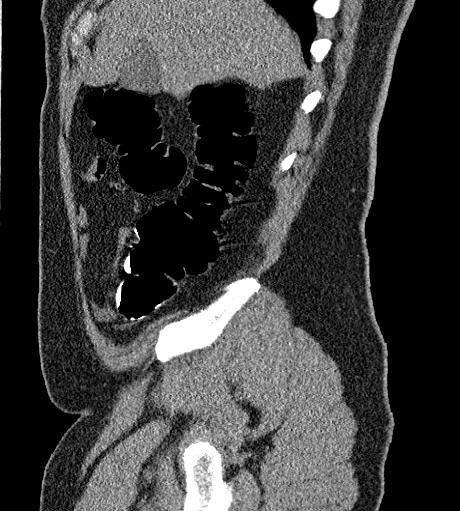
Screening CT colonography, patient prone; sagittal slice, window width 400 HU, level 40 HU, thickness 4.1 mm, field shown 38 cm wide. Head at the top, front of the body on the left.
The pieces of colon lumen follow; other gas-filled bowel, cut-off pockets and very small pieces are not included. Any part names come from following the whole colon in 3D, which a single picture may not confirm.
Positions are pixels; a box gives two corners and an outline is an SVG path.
The plane lies 12 cm right of the midline. Colon lumen: 4 pieces.
| Part | Place | Width | Content |
| --- | --- | --- | --- |
| transverse colon | outline M111 90L132 92L152 101L158 125L154 128L159 129V136L148 150L152 152L161 144L162 158H169L172 150L183 156L185 169L176 184L141 191L125 180L120 162L131 150L119 152L123 138L114 143L103 134L99 137L94 131L98 122L86 107L88 96L100 92L99 98L104 99Z | 3.9 cm | filled with gas |
| stretch from the ascending colon to the cecum | outline M180 197L220 212L209 227L216 255L200 271L190 272L182 265L181 277L162 271L173 289L170 294L138 317L128 316L117 305V292L127 277L142 276L139 270L125 267L128 257L144 242L132 241L138 240L134 229L148 213L169 203L197 223V217L179 205Z | 4.7 cm | under 5% fluid, contrast-tagged, about 2230 HU, up to 6 mm deep, fluid at x1=132 y1=230 x2=141 y2=242, x1=125 y1=256 x2=131 y2=270 and x1=117 y1=291 x2=121 y2=299 |
| ascending colon | outline M192 181L217 194H222L225 199V204L222 206L221 204H216L210 200L201 197L185 194L184 190L191 184Z | 1.1 cm | filled with gas |
| hepatic flexure running into the ascending colon | outline M207 87L215 91L237 88L228 93L231 96L241 93L244 98L241 104L246 106L241 112L252 117L247 131L233 129L229 133L235 138L251 136L255 143L250 164L237 158L231 160L244 175L243 179H233L236 190L233 191L195 176L197 167L211 173L218 171L214 162L200 160L197 155L198 142L204 138L198 129L204 124L196 122L189 110L191 104L209 98L208 95L193 98L199 89Z | 3.3 cm | gas only |